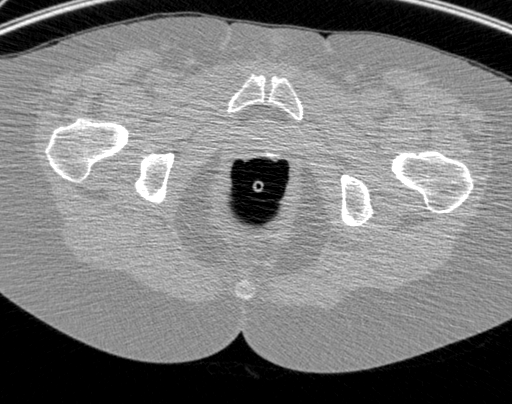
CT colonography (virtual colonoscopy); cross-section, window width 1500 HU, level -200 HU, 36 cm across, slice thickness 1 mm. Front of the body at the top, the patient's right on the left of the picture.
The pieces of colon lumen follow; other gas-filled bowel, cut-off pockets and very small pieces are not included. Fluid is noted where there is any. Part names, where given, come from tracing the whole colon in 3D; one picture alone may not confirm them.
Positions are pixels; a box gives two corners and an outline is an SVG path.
The fluid lies against the anterior wall of the bowel, so the patient is prone (face down).
The slice lies about 16 cm below the top of the iliac crests. Colon lumen: one piece.
Rectum, near the midline, at outline M244 149L256 154L270 152L279 155V160L286 161L285 166L288 167L287 179L284 180L286 182L284 186H279L284 188L283 192L274 201L278 204L275 205L277 207L264 209L274 213L265 217L269 218L253 215L246 218L264 222H247L248 220L243 218L245 216L235 211L237 209L234 204L239 203L234 202L236 197L232 195L237 191L232 188L235 189L233 186L240 184L233 183V180L237 179L231 177L232 168L239 160L235 155Z: 3.1 cm wide, 10% of it is fluid, about 130 HU, up to 9 mm deep, fluid at x1=235 y1=149 x2=281 y2=161.
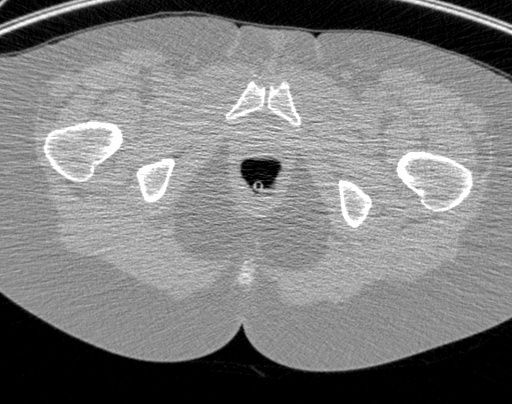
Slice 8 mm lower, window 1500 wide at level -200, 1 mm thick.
Colon lumen: one piece.
Rectum, near the midline, at outline M246 160L267 161L269 163L274 162L269 160L278 162L275 163L279 166L276 168L278 169L276 170L277 172L274 175L275 176L271 177L273 179L265 180L272 182L265 185L268 186H264L262 182L265 180L264 179L255 178V180L250 184L249 181L244 177L247 176L245 174L244 175L241 171H244L246 169L242 168V165L244 164L243 162Z: 1.4 cm wide.